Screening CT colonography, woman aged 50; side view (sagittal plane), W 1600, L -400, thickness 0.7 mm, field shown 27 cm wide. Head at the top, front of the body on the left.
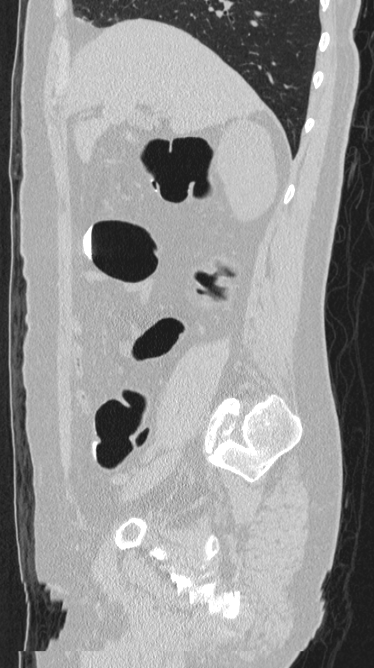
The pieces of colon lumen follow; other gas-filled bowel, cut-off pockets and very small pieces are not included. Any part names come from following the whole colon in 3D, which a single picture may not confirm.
In pixels: boxes by their left, top, right and bottom edges, outlines as x,y pairs in turn, points as (x, y).
The fluid lies against the front wall of the bowel, so the patient is prone (face down).
The plane lies 5 cm right of the midline. 4 separate pieces of colon lumen.
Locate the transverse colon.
(l=83, t=221, r=157, b=281), 3.9 cm wide, about 5% fluid, tagged (1110 HU), up to 9 mm deep, fluid at (l=83, t=228, r=94, b=258).
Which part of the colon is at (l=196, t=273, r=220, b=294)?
Cecum-ascending junction, 0.7 cm wide, gas only.
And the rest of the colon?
Sigmoid colon, outline (125,391,140,395,144,407,136,428,128,436,131,449,114,466,103,466,93,454,93,443,102,441,96,429,96,414,103,404,112,400,130,408,131,405,123,395), 2.7 cm wide, under 5% fluid, tagged (590 HU), up to 5 mm deep, fluid at (l=93, t=441, r=99, b=456).
Right colic (hepatic) flexure, (l=142, t=137, r=211, b=201), 2.8 cm wide, filled with gas.